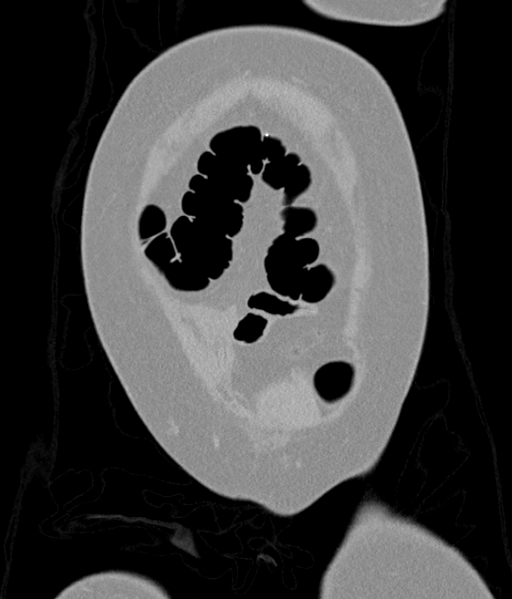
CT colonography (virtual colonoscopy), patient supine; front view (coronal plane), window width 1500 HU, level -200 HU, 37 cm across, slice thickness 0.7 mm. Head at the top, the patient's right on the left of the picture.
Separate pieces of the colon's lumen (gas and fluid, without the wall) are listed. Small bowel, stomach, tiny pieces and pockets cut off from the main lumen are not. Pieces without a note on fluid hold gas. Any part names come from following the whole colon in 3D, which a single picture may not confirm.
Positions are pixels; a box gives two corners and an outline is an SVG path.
4 separate pieces of colon lumen.
1. Transverse colon, on the patient's right: x1=140 y1=206 x2=164 y2=238; 1.7 cm wide.
2. Transverse colon, on the patient's right: outline M250 126L261 142L273 138L284 156L295 155L309 182L287 203L285 187L263 178L268 157L257 173L248 163L249 195L232 200L241 207V225L224 235L230 240L228 265L217 277L208 276L202 288H176L145 250L166 234L174 251L169 263H181L171 229L181 216L190 223L196 217L184 212L182 200L196 192L189 185L192 177L208 178L198 170L200 157L216 155L210 146L216 135Z; 3.5 cm wide.
3. Transverse colon, near the midline: outline M289 207L310 210L315 219L310 229L294 237L295 240L312 239L318 248L315 259L302 268L309 270L321 265L332 278L325 295L316 301L303 299L302 292L296 299L280 294L268 280L265 259L274 241L285 233L284 211Z; 2.7 cm wide.
4. Sigmoid colon, on the patient's left: x1=315 y1=362 x2=352 y2=400; 2.5 cm wide.